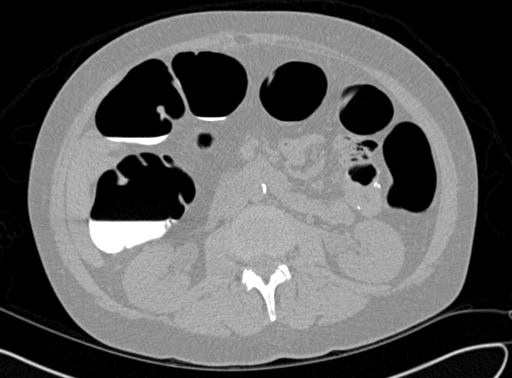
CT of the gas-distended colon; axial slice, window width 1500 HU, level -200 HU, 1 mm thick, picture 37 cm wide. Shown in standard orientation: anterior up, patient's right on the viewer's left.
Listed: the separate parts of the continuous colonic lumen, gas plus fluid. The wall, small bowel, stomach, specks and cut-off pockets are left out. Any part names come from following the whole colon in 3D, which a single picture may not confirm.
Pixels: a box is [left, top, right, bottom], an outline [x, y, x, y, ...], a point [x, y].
The fluid lies against the posterior wall of the bowel, so the patient is supine (lying on the back).
Level: about 6 cm above the top of the iliac crests. 7 separate pieces of colon lumen.
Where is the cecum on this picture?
On the patient's right, [199, 134, 210, 145], 0.7 cm wide, gas-filled, no fluid.
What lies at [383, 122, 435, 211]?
Descending colon, 3.3 cm wide, gas-filled, no fluid.
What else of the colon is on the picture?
Ascending colon, on the patient's right, [90, 153, 194, 252], 4.5 cm wide, about 30% fluid, contrast-tagged, about 830 HU, up to 26 mm deep, fluid at [90, 217, 176, 252].
Transverse colon near the right colic (hepatic) flexure, on the patient's right, [96, 59, 183, 143], 4.0 cm wide, 5% of it is fluid, contrast-tagged, about 870 HU, up to 7 mm deep, fluid at [106, 134, 166, 143].
Transverse colon, on the patient's right, [172, 52, 246, 120], 4.4 cm wide, under 5% fluid, contrast-tagged, about 850 HU, up to 4 mm deep, fluid at [214, 116, 224, 120].
Transverse colon, near the midline, [260, 62, 326, 120], 3.8 cm wide, filled with gas.
Transverse colon, on the patient's left, [340, 85, 392, 134], 3.1 cm wide, gas only.